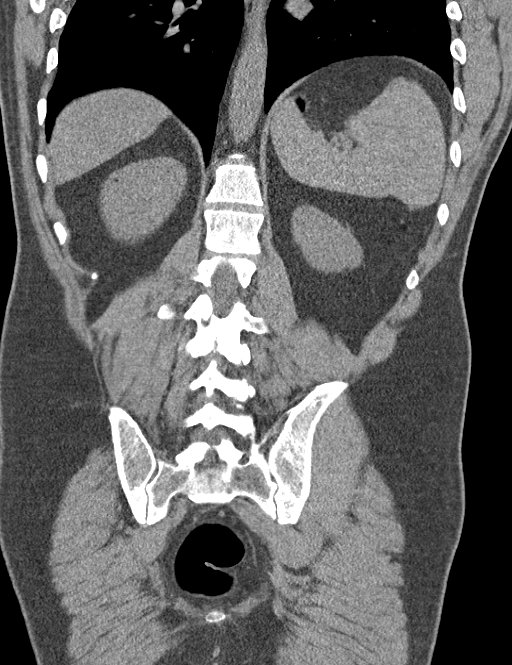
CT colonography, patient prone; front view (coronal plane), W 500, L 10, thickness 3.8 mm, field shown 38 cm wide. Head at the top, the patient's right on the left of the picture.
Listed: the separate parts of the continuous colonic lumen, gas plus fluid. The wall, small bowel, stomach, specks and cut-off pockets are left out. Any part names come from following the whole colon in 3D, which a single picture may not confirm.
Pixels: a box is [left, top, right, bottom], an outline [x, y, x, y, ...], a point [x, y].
The open lumen of the colon shows in one place.
Rectum near the sigmoid colon at [178, 527, 242, 592]: 2.6 cm wide, filled with gas.